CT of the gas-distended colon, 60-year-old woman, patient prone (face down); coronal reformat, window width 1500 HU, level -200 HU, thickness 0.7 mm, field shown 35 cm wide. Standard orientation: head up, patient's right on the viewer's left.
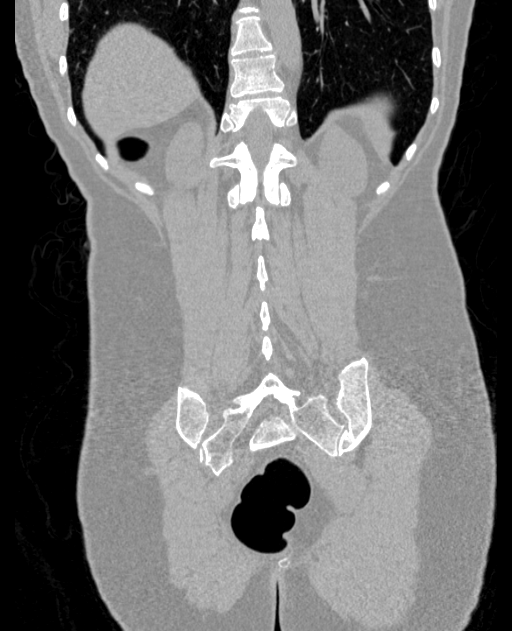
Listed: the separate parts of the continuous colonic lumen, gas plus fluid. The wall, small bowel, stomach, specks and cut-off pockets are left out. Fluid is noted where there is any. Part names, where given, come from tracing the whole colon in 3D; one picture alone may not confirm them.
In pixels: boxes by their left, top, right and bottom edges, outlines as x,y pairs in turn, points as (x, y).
2 separate pieces of colon lumen.
Hepatic flexure, on the patient's right, at (l=118, t=138, r=147, b=160): 1.5 cm wide. Rectum near the sigmoid colon, near the midline, at outline (279,458,301,471,309,486,309,495,300,508,291,504,285,506,293,514,294,522,281,533,285,541,281,550,263,552,239,539,231,520,235,507,242,502,245,486,255,476,262,476,267,465): 3.5 cm wide.